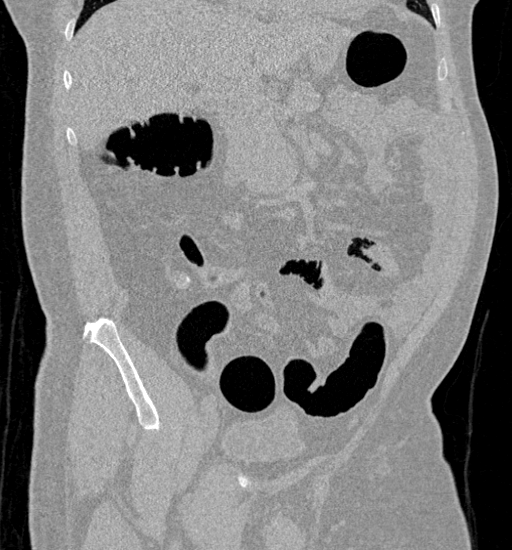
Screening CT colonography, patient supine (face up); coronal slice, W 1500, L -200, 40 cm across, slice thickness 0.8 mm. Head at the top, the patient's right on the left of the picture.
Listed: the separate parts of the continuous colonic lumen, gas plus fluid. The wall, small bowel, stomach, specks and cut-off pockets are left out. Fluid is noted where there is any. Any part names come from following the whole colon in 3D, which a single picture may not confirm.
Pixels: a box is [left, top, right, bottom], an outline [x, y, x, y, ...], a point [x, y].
Colon lumen: 6 pieces.
1. Transverse colon running into the hepatic flexure, on the patient's right: [106, 114, 212, 176]; 3.8 cm wide.
2. Cecum, on the patient's right: [173, 279, 191, 287]; 0.7 cm wide; fluid-filled, almost no gas, about 120 HU.
3. Sigmoid colon, on the patient's right: outline [214, 301, 224, 306, 227, 319, 222, 329, 212, 334, 204, 343, 205, 362, 202, 368, 197, 368, 191, 365, 179, 348, 177, 334, 182, 322, 194, 308]; 2.5 cm wide.
4. Sigmoid colon, near the midline: [220, 356, 274, 411]; 4.0 cm wide.
5. Sigmoid colon near the descending colon, on the patient's left: outline [370, 323, 381, 327, 384, 354, 373, 385, 353, 406, 335, 415, 312, 415, 287, 396, 284, 370, 290, 362, 301, 359, 311, 366, 315, 376, 306, 388, 311, 394, 324, 386, 331, 373, 345, 363, 354, 341]; 3.0 cm wide.
6. Splenic flexure, on the patient's left: [347, 32, 405, 86]; 4.0 cm wide.